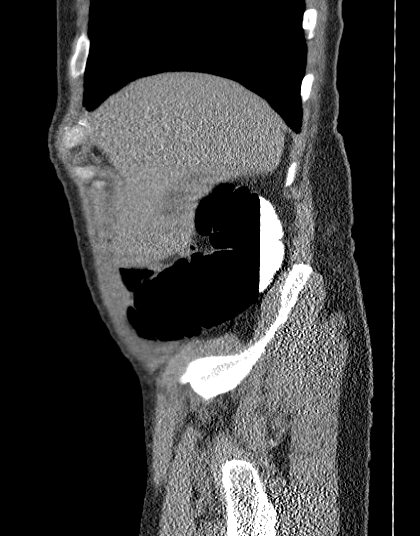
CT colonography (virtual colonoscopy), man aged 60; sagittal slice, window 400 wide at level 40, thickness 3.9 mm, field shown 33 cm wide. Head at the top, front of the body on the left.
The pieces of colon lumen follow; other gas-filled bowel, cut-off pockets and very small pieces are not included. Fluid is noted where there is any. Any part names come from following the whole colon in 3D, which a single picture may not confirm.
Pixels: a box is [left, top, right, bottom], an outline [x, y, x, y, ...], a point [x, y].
Position: supine (lying on the back), as the fluid layers on the posterior side.
The plane lies 11 cm right of the midline. 2 separate pieces of colon lumen.
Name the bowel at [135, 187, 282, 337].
Ascending colon near the cecum, 5.1 cm wide, about 15% fluid, tagged bright, near 1000 HU, up to 20 mm deep, fluid at [257, 197, 282, 290].
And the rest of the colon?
Cecum near the ascending colon, [131, 312, 149, 333], 0.5 cm wide.